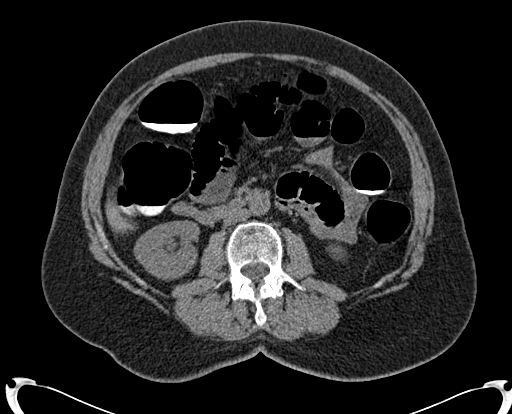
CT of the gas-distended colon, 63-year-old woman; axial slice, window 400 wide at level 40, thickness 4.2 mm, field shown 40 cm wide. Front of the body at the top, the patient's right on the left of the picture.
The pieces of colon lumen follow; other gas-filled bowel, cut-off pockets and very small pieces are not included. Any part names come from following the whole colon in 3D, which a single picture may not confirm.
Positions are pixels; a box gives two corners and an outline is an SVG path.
The fluid lies against the back wall of the bowel, so the patient is supine (face up).
Height: about 6 cm above the iliac crests. 5 separate pieces of colon lumen.
1. Ascending colon, on the patient's right: x1=124 y1=143 x2=189 y2=204; 4.2 cm wide; gas, with bright residue at its wall.
2. Transverse colon near the hepatic flexure, on the patient's right: x1=140 y1=82 x2=201 y2=132; 3.5 cm wide; fluid fills about 15%, tagged bright, near 750 HU, up to 9 mm deep, fluid at x1=143 y1=121 x2=194 y2=132.
3. Transverse colon, on the patient's left: x1=302 y1=76 x2=319 y2=87; 0.7 cm wide; filled with gas.
4. Transverse colon, on the patient's left: x1=352 y1=155 x2=388 y2=194; 2.8 cm wide; about 10% fluid, contrast-tagged, about 550 HU, up to 5 mm deep, fluid at x1=358 y1=189 x2=381 y2=194.
5. Descending colon, on the patient's left: x1=368 y1=201 x2=408 y2=230; 2.1 cm wide; gas-filled, no fluid.